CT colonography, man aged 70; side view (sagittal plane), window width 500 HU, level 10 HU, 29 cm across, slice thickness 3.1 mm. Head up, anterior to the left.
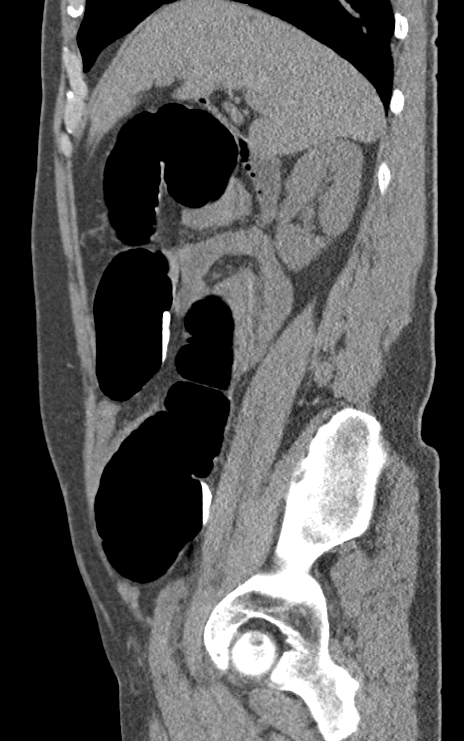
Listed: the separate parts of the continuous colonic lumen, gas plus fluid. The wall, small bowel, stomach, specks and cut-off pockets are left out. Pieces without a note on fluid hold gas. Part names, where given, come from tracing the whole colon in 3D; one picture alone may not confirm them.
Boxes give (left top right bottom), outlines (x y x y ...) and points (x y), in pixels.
The fluid lies against the posterior wall of the bowel, so the patient is supine (lying on the back).
The plane lies 7 cm right of the midline. Colon lumen: 4 pieces.
1. Colonic loop: (95 249 170 398); 4.5 cm wide; a little fluid, tagged bright, near 920 HU, up to 6 mm deep, fluid at (161 312 169 359).
2. Colonic loop: outline (178 383 213 390 226 401 225 419 209 468 204 474 189 473 193 482 204 483 208 488 208 515 162 572 152 578 137 579 121 572 110 560 105 543 134 546 125 540 101 536 96 498 105 469 125 440 161 412 176 414 166 403); 5.9 cm wide; a little fluid, contrast-tagged, about 640 HU, up to 7 mm deep, fluid at (199 483 210 523).
3. Colonic loop: outline (171 104 181 105 189 112 200 110 215 119 233 141 234 160 220 192 199 206 191 206 170 192 165 179 166 162 159 158 149 230 139 242 131 242 113 222 112 214 116 211 110 207 106 190 107 164 124 127 142 114 155 116); 4.3 cm wide.
4. Colonic loop: (177 301 231 386); 2.6 cm wide.